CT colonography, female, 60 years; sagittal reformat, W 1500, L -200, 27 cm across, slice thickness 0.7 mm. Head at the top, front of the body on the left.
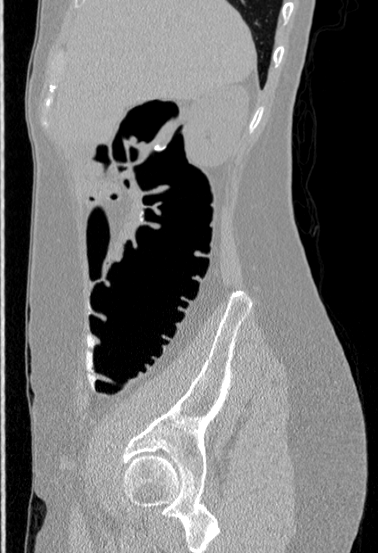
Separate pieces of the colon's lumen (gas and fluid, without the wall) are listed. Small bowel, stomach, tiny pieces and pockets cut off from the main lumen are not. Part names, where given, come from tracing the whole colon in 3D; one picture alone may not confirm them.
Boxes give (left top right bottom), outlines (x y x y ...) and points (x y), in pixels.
Position: prone (lying on the front), as the fluid layers on the anterior side.
The plane lies 9 cm right of the midline. Colon lumen: 3 pieces.
| Part | Place | Width | Content |
| --- | --- | --- | --- |
| stretch from the ascending colon to the cecum | outline (180 126 185 158 205 176 211 195 209 250 192 253 208 258 206 270 202 277 190 276 198 283 196 294 179 297 187 305 176 310 184 315 174 323 172 337 160 335 168 341 160 345 160 355 151 355 153 362 145 362 145 370 116 392 99 392 88 379 87 335 90 315 103 322 107 316 92 307 91 292 97 283 111 286 107 274 122 260 127 241 138 247 140 226 161 228 145 219 145 209 160 216 162 201 144 204 143 197 170 185 142 189 134 167 164 150) | 5.0 cm | under 5% fluid, contrast-tagged, about 440 HU, up to 8 mm deep, fluid at (86 332 97 389) |
| sigmoid colon | (87 208 109 280) | 1.5 cm | gas-filled, no fluid |
| hepatic flexure | outline (153 100 173 102 177 107 177 114 168 118 159 127 153 138 147 142 138 141 133 134 130 134 128 138 122 137 126 159 124 162 114 158 113 141 123 119 131 109) | 2.3 cm | gas only |